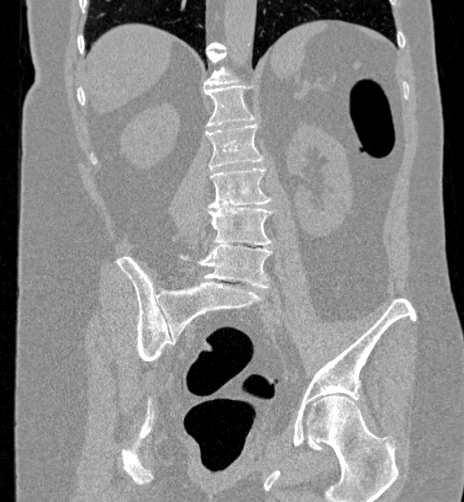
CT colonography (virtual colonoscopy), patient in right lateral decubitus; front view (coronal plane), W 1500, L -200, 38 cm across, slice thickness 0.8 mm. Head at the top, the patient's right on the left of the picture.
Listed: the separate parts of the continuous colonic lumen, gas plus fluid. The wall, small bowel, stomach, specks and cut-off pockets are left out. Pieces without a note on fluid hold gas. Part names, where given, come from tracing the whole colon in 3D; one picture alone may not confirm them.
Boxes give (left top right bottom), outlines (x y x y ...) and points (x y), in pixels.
The open lumen of the colon shows in 4 places.
Rectum, near the midline, at (184 399 254 470): 4.3 cm wide. Upper rectum or lowest sigmoid colon, near the midline, at outline (226 327 240 331 249 338 251 357 240 371 211 393 193 393 187 383 189 370 198 360 200 353 213 350 207 338): 3.2 cm wide. Sigmoid colon, near the midline, at (243 375 273 398): 1.5 cm wide. Descending colon near the splenic flexure, on the patient's left, at (350 80 394 156): 3.1 cm wide.